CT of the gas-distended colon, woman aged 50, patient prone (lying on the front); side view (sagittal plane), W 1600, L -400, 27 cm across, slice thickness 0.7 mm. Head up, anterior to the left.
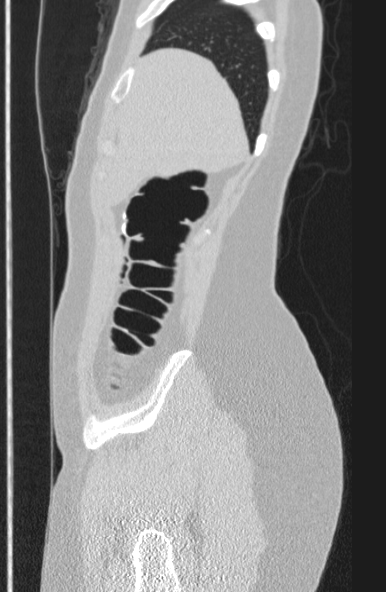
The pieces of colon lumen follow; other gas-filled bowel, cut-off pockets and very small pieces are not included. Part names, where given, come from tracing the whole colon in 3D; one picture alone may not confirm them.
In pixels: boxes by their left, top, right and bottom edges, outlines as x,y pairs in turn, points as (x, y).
The plane lies 11 cm right of the midline. Colon lumen: 5 pieces.
Cecum at outline (113,329,125,333,127,336,135,341,135,343,140,347,138,351,134,353,124,353,119,351,112,338): 1.2 cm wide, no fluid. Cecum near the ascending colon at outline (129,290,136,290,149,295,165,307,160,317,146,314,159,325,154,332,147,334,153,340,151,345,145,344,135,333,115,322,114,317,117,308,145,314,139,309,119,302,122,294): 1.5 cm wide, gas-filled, no fluid. Hepatic flexure running into the ascending colon at outline (187,172,205,175,202,186,189,188,203,191,207,202,199,217,178,221,188,230,178,243,179,249,172,260,174,265,164,265,154,259,133,259,132,240,140,243,145,238,141,231,132,235,122,231,122,224,129,221,122,215,132,198,143,196,145,192,140,190,153,179,169,180): 3.2 cm wide, under 5% fluid, contrast-tagged, about 580 HU, up to 3 mm deep, fluid at (l=122, t=224, r=126, b=233). Ascending colon near the cecum at (l=129, t=263, r=172, b=286): 1.5 cm wide, no fluid. Upper cecum or lowest ascending colon at (l=148, t=291, r=171, b=301): 0.6 cm wide, gas-filled, no fluid.